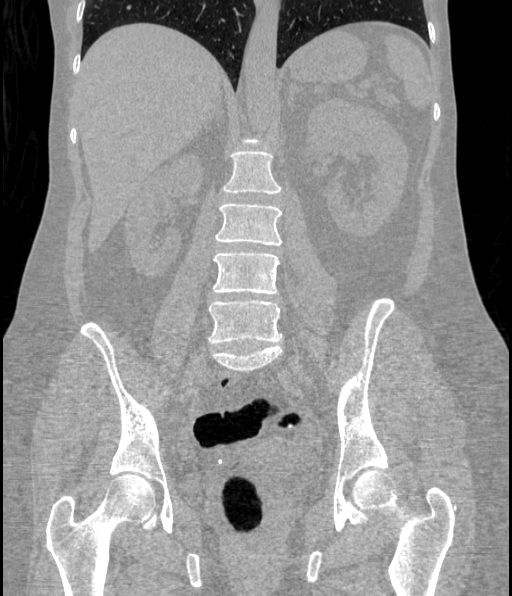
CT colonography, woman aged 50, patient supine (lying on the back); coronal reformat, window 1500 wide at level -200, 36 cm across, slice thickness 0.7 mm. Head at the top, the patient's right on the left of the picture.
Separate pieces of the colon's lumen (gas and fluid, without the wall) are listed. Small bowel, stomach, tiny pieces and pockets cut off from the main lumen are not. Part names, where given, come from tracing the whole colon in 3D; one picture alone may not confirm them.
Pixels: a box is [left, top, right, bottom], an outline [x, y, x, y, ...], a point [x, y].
The open lumen of the colon shows in 3 places.
| Part | Side | Place | Width | Content |
| --- | --- | --- | --- | --- |
| sigmoid colon | near the midline | outline [262, 400, 268, 407, 255, 435, 210, 446, 201, 445, 195, 436, 194, 425, 199, 417, 219, 414, 224, 419, 225, 412, 235, 413, 254, 402, 259, 404] | 2.1 cm | gas only |
| rectum | near the midline | [223, 479, 260, 529] | 1.9 cm | gas-filled, no fluid |
| sigmoid colon | near the midline | [280, 414, 298, 426] | 0.6 cm | no fluid |